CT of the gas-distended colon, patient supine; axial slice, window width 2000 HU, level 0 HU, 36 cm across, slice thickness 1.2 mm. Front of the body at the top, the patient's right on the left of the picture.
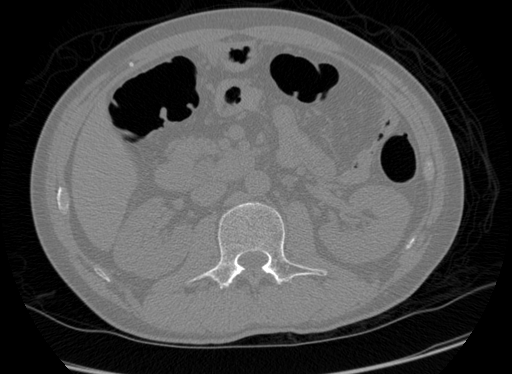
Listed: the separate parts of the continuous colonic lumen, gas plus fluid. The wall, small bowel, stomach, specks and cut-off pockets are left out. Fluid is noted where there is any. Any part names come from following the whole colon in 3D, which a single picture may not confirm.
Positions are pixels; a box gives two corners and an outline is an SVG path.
Level: about 8 cm above the top of the iliac crests. The open lumen of the colon shows in 3 places.
| Part | Side | Place | Width |
| --- | --- | --- | --- |
| hepatic flexure | on the patient's right | outline M179 56L194 67V90L198 101L196 106L191 102L185 104L190 110L188 116L170 120L163 105L158 113L162 125L141 136L115 125L109 110L110 104L119 106L115 92L127 81L163 63H171Z | 3.2 cm |
| transverse colon | on the patient's left | outline M281 54L305 59L319 74L321 72L319 65L328 64L336 70L337 80L326 91L318 92L313 100H300L297 90L291 94L285 92L271 74V63Z | 2.4 cm |
| descending colon | on the patient's left | x1=381 y1=134 x2=414 y2=181 | 2.3 cm |
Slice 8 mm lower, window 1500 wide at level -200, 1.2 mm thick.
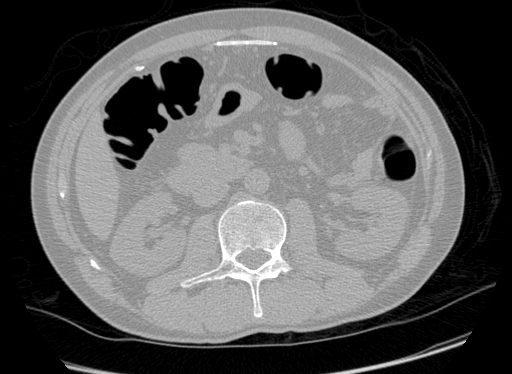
Colon lumen: 4 pieces.
| Part | Side | Place | Width |
| --- | --- | --- | --- |
| hepatic flexure | on the patient's right | outline M186 57L202 69L194 111L187 114L175 103L173 107L181 117L173 118L159 102L156 111L166 120V125L160 131L155 127L146 129L152 140L142 155L134 159L115 151L111 140L130 147L134 143L105 130L104 121L110 117L105 109L108 102L133 77L142 80L150 75L156 88L164 91L161 67L168 62L177 64Z | 3.3 cm |
| ascending colon | on the patient's right | x1=117 y1=158 x2=134 y2=168 | 0.5 cm |
| transverse colon | on the patient's left | x1=266 y1=54 x2=321 y2=98 | 2.4 cm |
| descending colon | on the patient's left | x1=383 y1=137 x2=414 y2=179 | 1.9 cm |
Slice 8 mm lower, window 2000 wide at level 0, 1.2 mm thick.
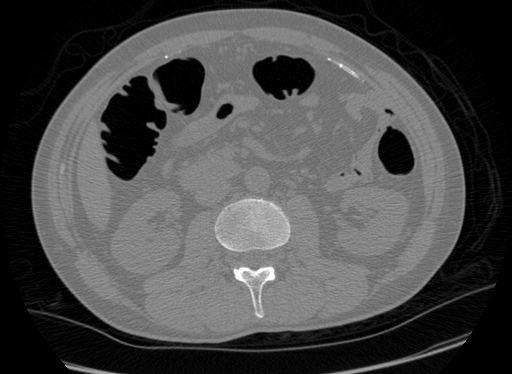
The open lumen of the colon shows in 4 places.
| Part | Side | Place | Width |
| --- | --- | --- | --- |
| hepatic flexure running into the ascending colon | on the patient's right | outline M139 76L146 79L154 107L164 112L165 124L159 128L154 121L145 122L147 128L158 134L153 138L156 143L151 146L154 151L146 156L132 177L124 179L107 163V158L121 163L104 146L108 143L101 134L111 130L101 119L110 100L116 94L127 96L129 94L123 87H130V81Z | 3.0 cm |
| hepatic flexure | on the patient's right | x1=154 y1=58 x2=203 y2=114 | 2.9 cm |
| transverse colon | near the midline | x1=253 y1=56 x2=313 y2=98 | 2.2 cm |
| descending colon | on the patient's left | x1=379 y1=127 x2=413 y2=173 | 2.2 cm |